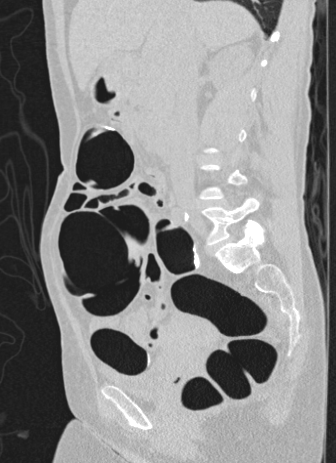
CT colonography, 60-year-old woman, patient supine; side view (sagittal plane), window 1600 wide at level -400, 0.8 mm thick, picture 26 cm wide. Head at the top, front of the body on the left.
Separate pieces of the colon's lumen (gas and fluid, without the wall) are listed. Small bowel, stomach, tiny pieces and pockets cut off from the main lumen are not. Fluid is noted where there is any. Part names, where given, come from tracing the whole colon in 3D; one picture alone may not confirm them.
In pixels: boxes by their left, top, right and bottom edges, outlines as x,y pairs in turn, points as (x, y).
The plane lies 3 cm right of the midline. The open lumen of the colon shows in 8 places.
Cecum at (l=59, t=206, r=148, b=314): 5.0 cm wide. Transverse colon at (l=76, t=131, r=133, b=189): 3.9 cm wide. Sigmoid colon at (l=91, t=329, r=150, b=374): 2.7 cm wide, almost all gas. Sigmoid colon at (l=156, t=219, r=169, b=228): 0.5 cm wide. Sigmoid colon at (l=157, t=228, r=198, b=274): 2.7 cm wide, 5% of it is fluid, tagged (1050 HU), up to 5 mm deep, fluid at (l=192, t=247, r=198, b=265). Sigmoid colon at outline (192,275,217,282,249,299,265,317,263,328,252,334,226,335,209,319,178,308,172,298,172,286,178,280): 3.2 cm wide. Rectum at (l=182, t=377, r=221, b=409): 2.4 cm wide. Rectum at (l=207, t=339, r=276, b=397): 2.6 cm wide, almost all gas.